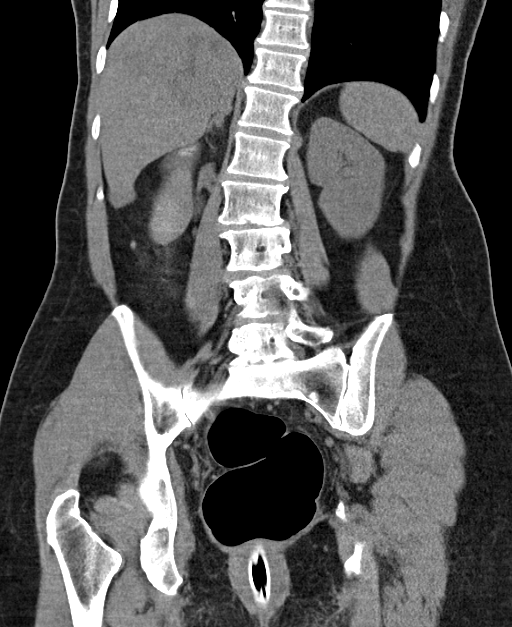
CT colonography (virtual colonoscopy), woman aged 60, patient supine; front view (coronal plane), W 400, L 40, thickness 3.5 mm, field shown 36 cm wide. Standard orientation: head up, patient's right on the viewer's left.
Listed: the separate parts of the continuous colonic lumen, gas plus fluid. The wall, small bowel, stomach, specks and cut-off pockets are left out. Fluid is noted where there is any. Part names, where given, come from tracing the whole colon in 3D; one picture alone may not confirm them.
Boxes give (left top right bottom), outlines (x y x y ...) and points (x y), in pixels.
Colon lumen: one piece.
| Part | Side | Place | Width |
| --- | --- | --- | --- |
| rectum near the sigmoid colon | across the midline | (204 412 321 543) | 5.3 cm |